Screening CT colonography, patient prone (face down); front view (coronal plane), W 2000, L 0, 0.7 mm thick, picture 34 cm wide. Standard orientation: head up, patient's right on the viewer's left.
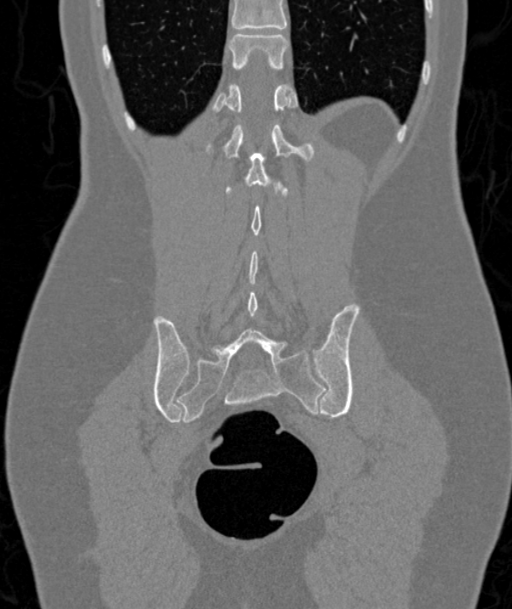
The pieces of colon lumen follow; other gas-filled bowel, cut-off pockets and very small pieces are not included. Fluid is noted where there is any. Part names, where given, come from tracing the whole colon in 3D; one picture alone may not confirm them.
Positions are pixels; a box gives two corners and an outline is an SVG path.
Colon lumen: one piece.
1. Rectum near the sigmoid colon, across the midline: x1=196 y1=411 x2=316 y2=539; 4.4 cm wide.